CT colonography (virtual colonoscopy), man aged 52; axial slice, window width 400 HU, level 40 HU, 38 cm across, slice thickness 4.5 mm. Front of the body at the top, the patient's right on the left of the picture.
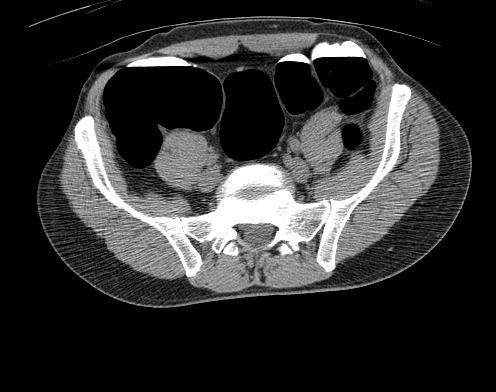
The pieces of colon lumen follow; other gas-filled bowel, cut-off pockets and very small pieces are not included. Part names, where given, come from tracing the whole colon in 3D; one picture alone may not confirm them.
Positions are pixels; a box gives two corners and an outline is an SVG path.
Position: prone, as the fluid layers on the anterior side.
The slice lies about 4 cm below the iliac crests. Colon lumen: 6 pieces.
Ascending colon running into the cecum, on the patient's right, at outline M162 58L181 60L212 76L220 88L219 111L205 129L168 127L150 111L160 139L151 158L137 164L120 150L110 121L114 112L105 105L104 94L108 83L126 65Z: 4.7 cm wide, about 5% fluid, tagged (1180 HU), up to 8 mm deep, fluid at x1=125 y1=58 x2=193 y2=67. Sigmoid colon near the rectum, near the midline, at x1=221 y1=71 x2=283 y2=158: 4.5 cm wide, no fluid. Sigmoid colon, on the patient's left, at x1=276 y1=54 x2=308 y2=113: 2.4 cm wide, 15% of it is fluid, tagged bright, near 720 HU, up to 8 mm deep, fluid at x1=280 y1=54 x2=308 y2=64. Sigmoid colon, on the patient's left, at x1=313 y1=42 x2=371 y2=95: 2.6 cm wide, about 30% fluid, tagged bright, near 760 HU, up to 14 mm deep, fluid at x1=313 y1=42 x2=365 y2=59. Sigmoid-descending junction, on the patient's left, at outline M371 83L373 87L369 102L360 109L352 111L346 110L344 108V103L358 96Z: 1.0 cm wide, gas-filled, no fluid. Sigmoid-descending junction, on the patient's left, at x1=346 y1=128 x2=356 y2=142: 0.7 cm wide, filled with gas.